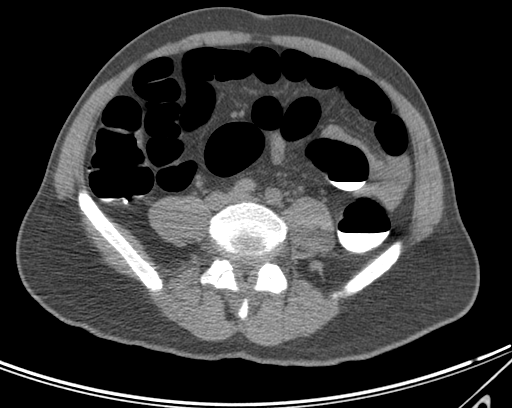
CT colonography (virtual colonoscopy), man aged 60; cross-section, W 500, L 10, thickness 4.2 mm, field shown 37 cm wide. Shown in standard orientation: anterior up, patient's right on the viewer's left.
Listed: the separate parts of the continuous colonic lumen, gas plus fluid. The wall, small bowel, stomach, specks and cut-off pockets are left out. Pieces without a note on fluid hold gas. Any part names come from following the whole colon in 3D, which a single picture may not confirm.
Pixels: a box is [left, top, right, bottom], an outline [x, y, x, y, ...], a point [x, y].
Patient supine: fluid settles along the back wall.
Height: about 1 cm below the top of the iliac crests. The open lumen of the colon shows in 5 places.
| Part | Side | Place | Width | Content |
| --- | --- | --- | --- | --- |
| colon | on the patient's right | [90, 131, 152, 196] | 2.8 cm | gas-filled; some tagged residue lies along the wall |
| colon | on the patient's right | [103, 97, 140, 127] | 2.1 cm | gas |
| colon | near the midline | [205, 123, 262, 175] | 3.2 cm | gas |
| colon | on the patient's left | outline [322, 140, 337, 142, 344, 147, 353, 147, 362, 154, 367, 170, 362, 185, 355, 189, 343, 189, 331, 182, 330, 173, 334, 159, 323, 169, 314, 162, 310, 148] | 2.5 cm | 15% of it is fluid, contrast-tagged, about 1000 HU, up to 8 mm deep, fluid at [331, 179, 364, 189] |
| colon | on the patient's left | [339, 204, 388, 251] | 2.9 cm | 45% of it is fluid, tagged bright, near 970 HU, up to 17 mm deep, fluid at [339, 228, 387, 251] |
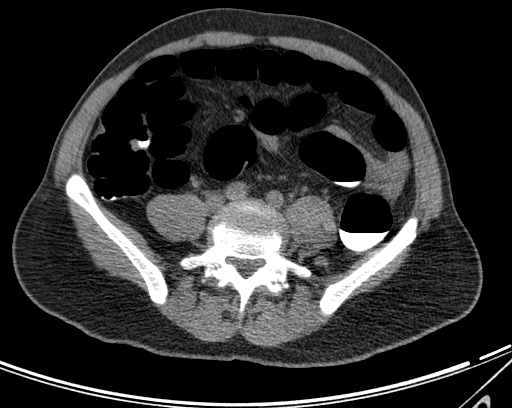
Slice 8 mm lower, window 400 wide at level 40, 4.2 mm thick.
Colon lumen: 5 pieces.
| Part | Side | Place | Width | Content |
| --- | --- | --- | --- | --- |
| colon | on the patient's right | outline [115, 99, 135, 114, 140, 125, 144, 126, 143, 133, 148, 141, 146, 146, 137, 145, 135, 139, 142, 139, 139, 134, 130, 137, 124, 144, 130, 153, 141, 151, 147, 159, 145, 170, 130, 171, 126, 177, 145, 178, 146, 185, 134, 193, 112, 193, 106, 197, 98, 191, 97, 184, 110, 183, 113, 177, 106, 173, 92, 173, 89, 161, 92, 157, 100, 158, 103, 155, 94, 148, 94, 143, 109, 131, 103, 116] | 2.2 cm | a little fluid, tagged bright, near 410 HU, up to 7 mm deep, fluid at [135, 138, 148, 147] |
| colon | on the patient's right | outline [131, 83, 136, 83, 142, 87, 148, 100, 148, 104, 146, 106, 140, 107, 121, 94, 120, 92, 122, 89, 126, 85] | 1.3 cm | gas |
| colon | near the midline | [205, 126, 252, 178] | 2.6 cm | gas |
| colon | on the patient's left | [300, 134, 363, 185] | 2.7 cm | 5% of it is fluid, tagged bright, near 540 HU, up to 5 mm deep, fluid at [335, 179, 358, 185] |
| colon | on the patient's left | [341, 195, 390, 250] | 3.2 cm | about 35% fluid, tagged bright, near 960 HU, up to 19 mm deep, fluid at [341, 225, 386, 250] |
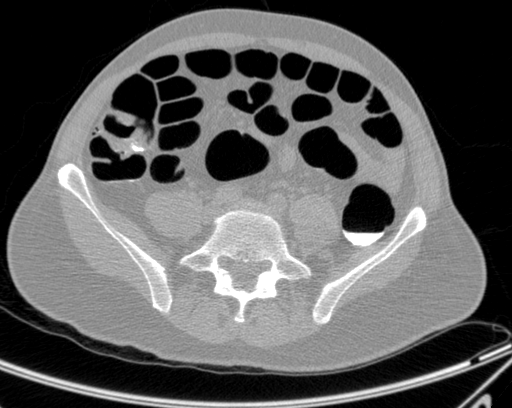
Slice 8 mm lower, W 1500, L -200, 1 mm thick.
The open lumen of the colon shows in 6 places.
| Part | Side | Place | Width | Content |
| --- | --- | --- | --- | --- |
| colon | on the patient's right | outline [98, 137, 103, 139, 108, 147, 118, 155, 120, 161, 124, 161, 133, 155, 141, 156, 145, 165, 142, 173, 137, 177, 113, 179, 97, 177, 93, 171, 93, 163, 109, 165, 112, 162, 106, 156, 92, 154, 91, 142] | 1.4 cm | gas |
| colon | on the patient's right | outline [107, 117, 113, 118, 117, 124, 120, 124, 125, 127, 134, 128, 127, 136, 127, 138, 130, 140, 129, 150, 129, 147, 126, 142, 126, 136, 119, 136, 109, 131, 105, 127, 104, 121] | 0.8 cm | gas, with bright residue at its wall |
| colon | on the patient's right | outline [136, 74, 149, 81, 153, 87, 156, 105, 151, 118, 151, 128, 146, 126, 144, 118, 114, 107, 112, 104, 116, 89, 125, 80] | 2.6 cm | gas |
| colon | near the midline | [206, 130, 267, 180] | 3.2 cm | gas |
| colon | on the patient's left | outline [321, 127, 332, 130, 337, 139, 353, 155, 356, 166, 352, 174, 343, 178, 337, 177, 323, 166, 314, 166, 304, 158, 299, 148, 301, 139, 306, 133] | 2.7 cm | gas |
| colon | on the patient's left | [343, 185, 393, 245] | 3.0 cm | fluid fills about 20%, tagged (1030 HU), up to 14 mm deep, fluid at [344, 227, 382, 245] |